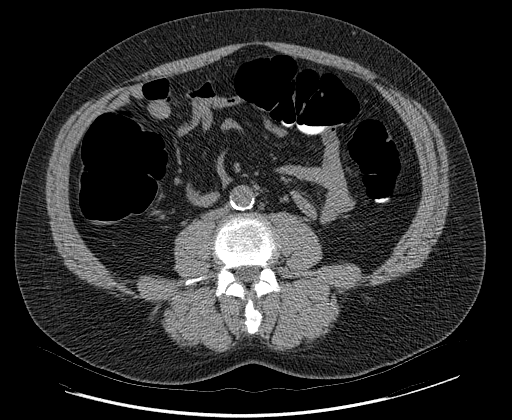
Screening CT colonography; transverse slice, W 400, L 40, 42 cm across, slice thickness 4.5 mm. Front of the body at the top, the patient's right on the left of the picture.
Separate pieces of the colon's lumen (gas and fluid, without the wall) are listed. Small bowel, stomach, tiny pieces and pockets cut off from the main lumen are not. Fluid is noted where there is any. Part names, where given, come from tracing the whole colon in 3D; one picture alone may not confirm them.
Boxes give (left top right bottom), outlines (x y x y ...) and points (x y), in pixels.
The fluid lies against the back wall of the bowel, so the patient is supine.
Height: about 2 cm above the iliac crests. Colon lumen: 5 pieces.
1. Cecum near the ascending colon, on the patient's right: (80 114 166 225); 4.9 cm wide; under 5% fluid, not tagged, about 0 HU, up to 7 mm deep, fluid at (91 218 112 225).
2. Transverse colon, near the midline: (236 57 295 122); 3.3 cm wide.
3. Transverse colon, on the patient's left: outline (308 71 313 72 315 75 317 86 306 99 303 98 300 101 300 106 298 110 297 81 302 74); 1.6 cm wide.
4. Transverse colon, on the patient's left: outline (326 75 335 77 354 97 357 111 342 125 316 133 304 132 298 127 298 120 305 114 307 104 317 93 319 100 326 95 327 90 322 86 323 77); 2.7 cm wide; 15% of it is fluid, tagged (270 HU), up to 10 mm deep, fluid at (298 122 344 133).
5. Descending colon, on the patient's left: outline (366 121 376 122 383 128 385 135 381 143 385 146 391 142 394 146 390 151 392 153 395 151 397 155 394 160 398 162 398 166 391 176 392 184 384 201 377 201 369 194 370 188 364 183 364 178 365 176 383 177 387 174 380 170 365 172 361 168 369 164 365 161 359 162 371 159 373 157 371 155 361 155 356 158 351 155 351 152 356 149 349 143 355 134 364 128 361 124); 2.3 cm wide; a little fluid, tagged bright, near 300 HU, up to 5 mm deep, fluid at (374 196 386 201).